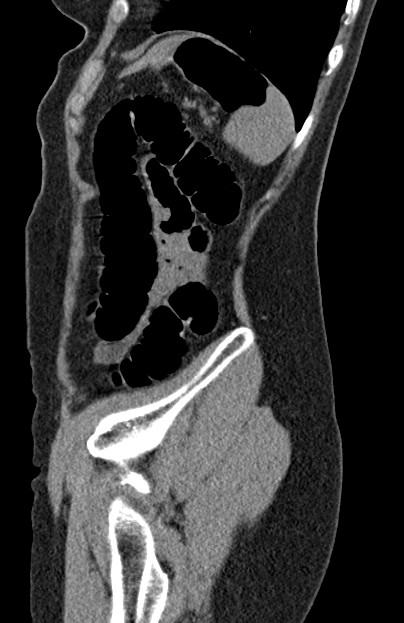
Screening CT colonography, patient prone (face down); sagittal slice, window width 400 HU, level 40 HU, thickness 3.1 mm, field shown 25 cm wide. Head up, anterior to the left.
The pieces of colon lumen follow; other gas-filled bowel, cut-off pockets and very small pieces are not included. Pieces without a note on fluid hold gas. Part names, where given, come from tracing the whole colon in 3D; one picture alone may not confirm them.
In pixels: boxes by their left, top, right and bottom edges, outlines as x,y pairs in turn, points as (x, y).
The plane lies 9 cm left of the midline. Colon lumen: 4 pieces.
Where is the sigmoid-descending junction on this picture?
Outline (161,307,180,324,180,329,175,334,183,346,180,355,176,357,177,364,172,369,164,371,162,375,153,376,147,371,143,375,145,381,129,381,122,370,123,362,135,365,133,351,136,347,144,347,146,329,153,323,152,319), 2.2 cm wide; descending colon near the sigmoid colon, outline (193,284,200,285,203,293,210,293,215,303,213,323,209,329,203,332,193,328,192,324,196,319,193,314,189,314,188,312,185,316,182,316,171,302,174,294,180,289), 1.7 cm wide.
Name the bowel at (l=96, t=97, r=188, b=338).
Splenic flexure running into the transverse colon, 2.7 cm wide.
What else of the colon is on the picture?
Descending colon near the splenic flexure, outline (196,147,207,152,201,157,202,161,211,157,216,162,216,168,224,165,233,175,225,184,227,187,234,185,238,191,238,199,235,214,228,222,215,222,207,210,198,208,193,198,200,191,199,187,188,193,179,183,183,174,176,173,176,166), 2.0 cm wide.